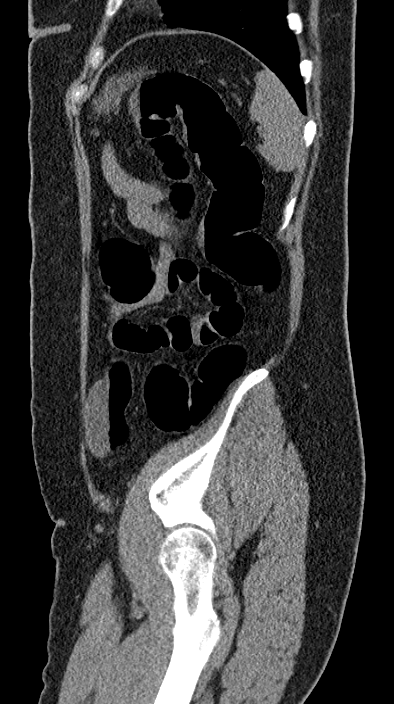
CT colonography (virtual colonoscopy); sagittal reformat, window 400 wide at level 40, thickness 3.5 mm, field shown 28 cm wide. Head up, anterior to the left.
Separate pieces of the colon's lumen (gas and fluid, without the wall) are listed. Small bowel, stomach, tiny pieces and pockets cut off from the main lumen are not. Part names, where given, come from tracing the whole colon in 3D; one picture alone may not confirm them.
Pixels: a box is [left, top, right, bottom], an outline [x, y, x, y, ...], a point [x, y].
Patient prone (lying on the front): fluid settles along the front wall.
The plane lies 11 cm left of the midline. 8 separate pieces of colon lumen.
1. Sigmoid colon: [82, 366, 129, 446]; 2.7 cm wide; 60% of it is fluid, untagged (20 HU), up to 22 mm deep, fluid at [82, 372, 112, 446].
2. Transverse colon: [93, 240, 150, 302]; 3.0 cm wide; almost all gas.
3. Descending colon running into the left colic (splenic) flexure: outline [162, 75, 190, 77, 216, 94, 223, 112, 236, 127, 240, 140, 236, 147, 245, 148, 255, 159, 263, 192, 258, 221, 226, 237, 255, 234, 266, 243, 277, 267, 277, 279, 272, 286, 238, 280, 207, 257, 206, 218, 214, 193, 219, 190, 202, 170, 200, 152, 190, 146, 181, 103, 173, 103, 173, 115, 158, 110, 140, 115, 140, 121, 165, 124, 164, 132, 146, 135, 138, 128, 129, 99, 136, 90, 142, 90, 145, 82]; 3.4 cm wide; under 5% fluid, untagged (20 HU), up to 10 mm deep, fluid at [129, 91, 142, 129].
4. Junction of the sigmoid and descending colon: [146, 367, 188, 429]; 2.8 cm wide; no fluid.
5. Transverse colon near the left colic (splenic) flexure: outline [165, 136, 170, 139, 170, 142, 166, 146, 167, 147, 175, 146, 179, 149, 179, 153, 174, 157, 162, 156, 160, 154, 160, 150, 166, 147, 164, 145, 157, 145, 155, 143, 156, 139, 164, 138]; 0.8 cm wide; gas only.
6. Transverse colon: [165, 160, 184, 175]; 1.0 cm wide; no fluid.
7. Transverse colon: [174, 185, 188, 205]; 0.8 cm wide; gas-filled, no fluid.
8. Descending colon near the sigmoid colon: outline [224, 347, 240, 351, 242, 355, 241, 369, 225, 384, 208, 410, 194, 421, 194, 388, 198, 382, 206, 383, 200, 375, 200, 368, 215, 350]; 2.2 cm wide; gas only.